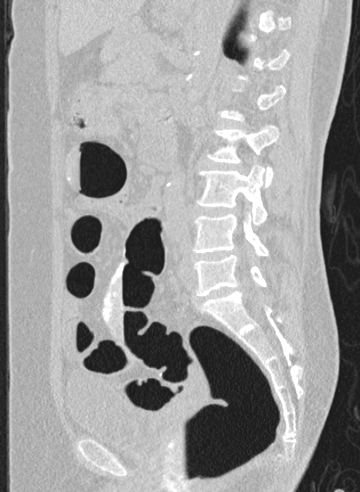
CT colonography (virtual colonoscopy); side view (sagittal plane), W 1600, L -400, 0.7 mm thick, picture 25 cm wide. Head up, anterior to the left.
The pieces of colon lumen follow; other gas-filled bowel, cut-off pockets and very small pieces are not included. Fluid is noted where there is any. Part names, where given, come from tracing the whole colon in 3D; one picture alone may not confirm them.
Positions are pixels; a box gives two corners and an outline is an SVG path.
The fluid lies against the anterior wall of the bowel, so the patient is prone (lying on the front).
The plane lies 2 cm left of the midline. 4 separate pieces of colon lumen.
| Part | Place | Width | Content |
| --- | --- | --- | --- |
| transverse colon | x1=64 y1=142 x2=125 y2=199 | 3.8 cm | about 25% fluid, not tagged, about 40 HU, fluid at outline M75 144L80 145L79 164L81 189L79 191L81 194L90 197H95V199L81 198L78 192L72 188L67 181L64 157L72 152V147Z |
| sigmoid colon | outline M102 310L141 312L146 322L136 331L138 336L143 335L153 322L165 327L166 335H179L181 346L190 360L185 369L186 376L180 381H169L163 377L167 369L165 365L159 368L147 365L125 340H116L110 335L102 318Z | 2.4 cm | 20% of it is fluid, near 150 HU, up to 18 mm deep, fluid at x1=101 y1=310 x2=125 y2=341 |
| sigmoid colon | outline M145 219L159 222L163 248L161 270L158 273L140 271L150 277L153 284L149 300L143 306H103L105 290L113 277L112 271L118 268L122 254L126 253L127 239L137 224Z | 2.6 cm | 20% of it is fluid, tagged (280 HU), up to 18 mm deep, fluid at x1=103 y1=256 x2=128 y2=306 |
| rectum | outline M198 327L219 331L248 355L266 379L278 422L273 440L244 463L214 476L190 477L188 473L185 478H166L161 469L173 427L210 404L223 408L229 404L212 395L209 380L191 345L190 335Z | 4.6 cm | fluid fills about 10%, near 150 HU, up to 23 mm deep, fluid at x1=161 y1=417 x2=193 y2=478 |